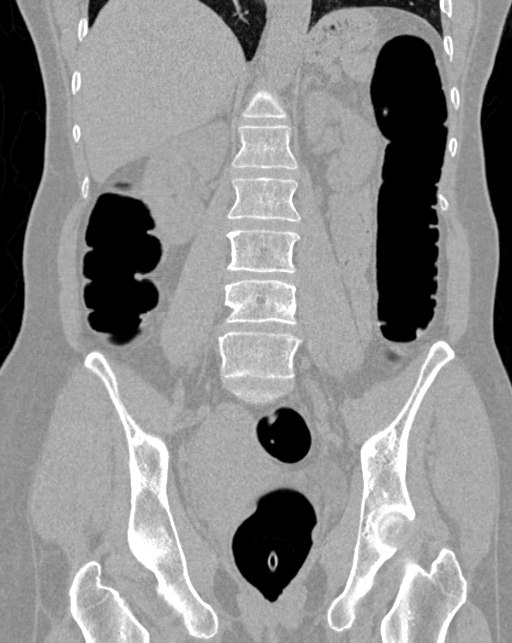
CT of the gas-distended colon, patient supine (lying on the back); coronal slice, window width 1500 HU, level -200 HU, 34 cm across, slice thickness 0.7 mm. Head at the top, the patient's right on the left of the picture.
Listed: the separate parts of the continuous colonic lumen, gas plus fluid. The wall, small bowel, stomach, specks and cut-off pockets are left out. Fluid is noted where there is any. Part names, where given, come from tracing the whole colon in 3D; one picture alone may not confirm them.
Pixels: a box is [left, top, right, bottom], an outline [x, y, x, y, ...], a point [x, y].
The open lumen of the colon shows in 4 places.
1. Ascending colon, on the patient's right: [84, 193, 160, 342]; 3.8 cm wide.
2. Rectum, near the midline: outline [281, 490, 301, 494, 311, 505, 315, 524, 304, 560, 271, 601, 243, 576, 232, 546, 237, 529, 255, 513, 259, 500]; 4.7 cm wide.
3. Upper rectum or lowest sigmoid colon, near the midline: [257, 409, 310, 462]; 2.9 cm wide.
4. Descending colon running into the splenic flexure, on the patient's left: [371, 35, 446, 341]; 4.7 cm wide.